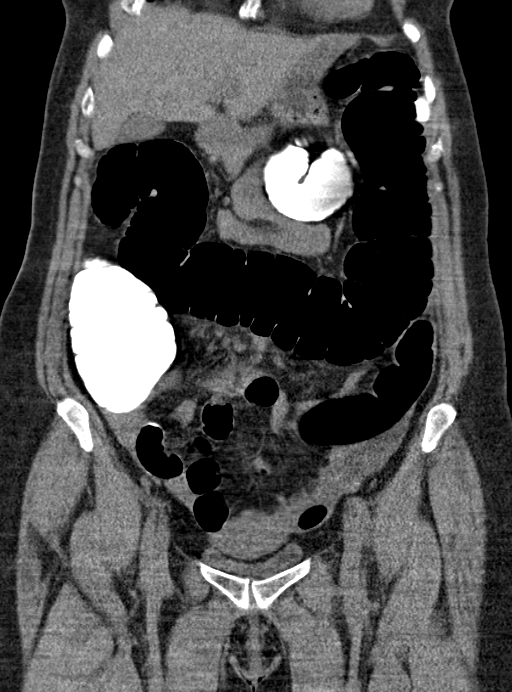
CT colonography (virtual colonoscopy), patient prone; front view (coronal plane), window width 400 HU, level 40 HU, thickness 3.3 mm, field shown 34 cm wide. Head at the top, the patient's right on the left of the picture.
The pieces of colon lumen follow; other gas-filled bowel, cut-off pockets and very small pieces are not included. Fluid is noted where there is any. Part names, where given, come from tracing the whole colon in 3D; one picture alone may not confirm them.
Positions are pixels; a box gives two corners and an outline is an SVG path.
The open lumen of the colon shows in 4 places.
1. Loop of colon, on the patient's right: x1=70 y1=261 x2=174 y2=411; 6.2 cm wide; fluid-filled, almost no gas, tagged (710 HU).
2. Loop of colon, across the midline: outline M379 54L409 58L418 77L409 88L414 98L406 102L414 107L424 102L427 108L424 119H405L420 128L412 138L423 139L418 157L428 213L419 215L428 220L427 234L405 237L427 242L430 276H419L430 286L426 295L416 292L425 299L420 312L400 315L407 323L390 344L380 338V352L368 358L361 349L362 359L346 363L327 359L328 346L321 358L308 357L295 350L300 335L291 347L274 340L279 321L268 333H258L252 329L255 315L244 324L239 312L229 324L217 312L193 313L191 304L171 309L122 264L121 243L130 227L139 228L132 224L135 215L149 212L139 207L159 191L151 186L143 197L136 192L124 217L104 220L94 206L100 164L117 147L134 146L136 159L142 145L173 141L198 164L206 189L202 228L188 247L178 248L186 253L179 269L204 243L240 251L244 268L251 254H269L274 261L283 257L313 275L307 298L324 277L338 283V304L352 310L345 283L364 282L347 275L348 254L357 244L382 252L371 243L377 236L363 239L357 233L355 208L365 193L389 189L368 184L344 132V114L358 97L390 94L398 85L385 82L363 90L360 80L343 95L330 93L327 85L331 75Z; 4.2 cm wide; a little fluid, tagged bright, near 770 HU, fluid at x1=413 y1=102 x2=427 y2=119.
3. Loop of colon, near the midline: x1=265 y1=146 x2=353 y2=220; 3.8 cm wide; fluid-filled, almost no gas, contrast-tagged, about 690 HU.
4. Loop of colon, on the patient's left: outline M418 322L427 324L430 331L429 370L423 386L399 414L380 430L354 438H311L305 428L307 422L323 406L363 396L378 403L382 400L376 391L379 379L392 367L402 369L397 350Z; 2.5 cm wide.